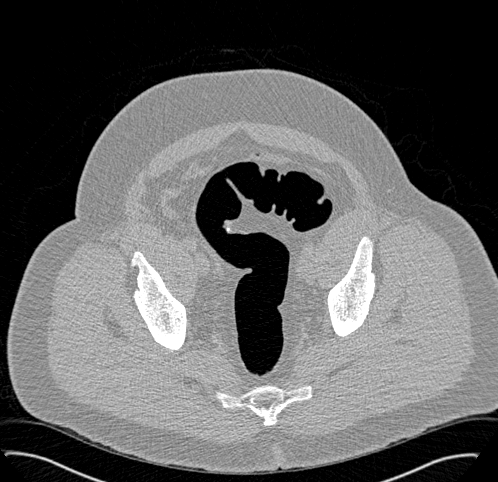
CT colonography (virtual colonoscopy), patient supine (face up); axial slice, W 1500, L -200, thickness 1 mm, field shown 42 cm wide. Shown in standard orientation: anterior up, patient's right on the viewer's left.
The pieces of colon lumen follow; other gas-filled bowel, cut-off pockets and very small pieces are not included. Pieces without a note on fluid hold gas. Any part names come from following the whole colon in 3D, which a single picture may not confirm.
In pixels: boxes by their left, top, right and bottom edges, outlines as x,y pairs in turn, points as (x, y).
Level: about 11 cm below the iliac crests. Colon lumen: one piece.
1. Stretch from the rectum to the sigmoid colon, across the midline: outline (248,162,257,166,262,177,267,170,276,171,277,182,289,172,307,175,323,189,316,203,321,205,327,199,331,204,323,223,301,231,293,226,294,217,287,219,286,208,278,214,274,202,264,212,230,178,224,178,240,202,238,215,222,221,225,232,263,233,288,251,286,283,276,306,281,319,281,350,270,370,261,374,250,371,241,356,235,313,239,281,253,269,237,267,223,258,200,230,196,218,199,199,209,180,227,167); 3.6 cm wide.